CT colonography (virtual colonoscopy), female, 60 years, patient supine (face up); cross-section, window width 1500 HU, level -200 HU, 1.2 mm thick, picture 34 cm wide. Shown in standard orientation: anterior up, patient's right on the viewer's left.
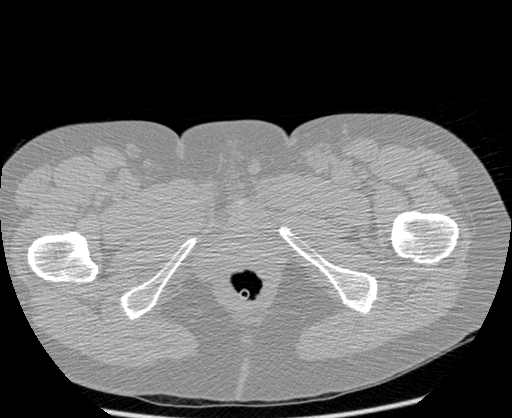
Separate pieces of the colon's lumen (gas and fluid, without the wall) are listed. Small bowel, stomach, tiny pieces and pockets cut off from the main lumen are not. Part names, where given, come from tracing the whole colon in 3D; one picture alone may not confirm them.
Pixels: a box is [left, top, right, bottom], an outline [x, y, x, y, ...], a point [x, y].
The slice lies about 19 cm below the iliac crests. Colon lumen: one piece.
1. Rectum: outline [245, 271, 253, 273, 260, 280, 261, 286, 258, 292, 253, 296, 254, 298, 252, 299, 249, 297, 251, 294, 246, 287, 242, 287, 238, 291, 232, 282, 233, 275, 240, 274]; 1.1 cm wide; gas-filled, no fluid.